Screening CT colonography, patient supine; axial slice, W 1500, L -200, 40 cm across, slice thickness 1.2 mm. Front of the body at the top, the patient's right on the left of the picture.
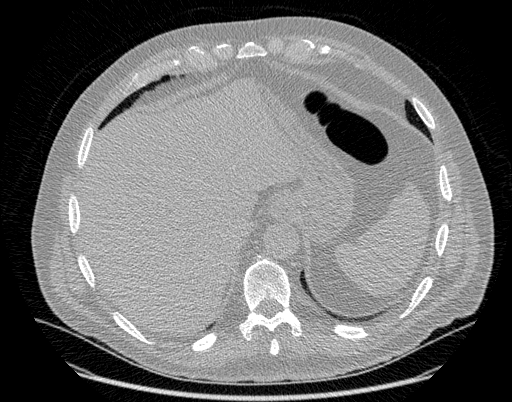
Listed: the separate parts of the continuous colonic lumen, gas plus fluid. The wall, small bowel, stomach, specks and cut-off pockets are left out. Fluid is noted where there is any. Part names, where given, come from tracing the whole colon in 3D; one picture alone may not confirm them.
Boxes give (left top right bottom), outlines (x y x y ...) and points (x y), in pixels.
The slice lies about 18 cm above the top of the iliac crests. Colon lumen: one piece.
1. Splenic flexure running into the transverse colon, on the patient's left: outline (313 92 322 94 327 106 337 105 341 110 371 123 380 132 387 147 380 161 364 162 333 143 326 131 331 122 322 124 318 114 320 111 318 109 313 113 307 109 305 100); 2.9 cm wide.